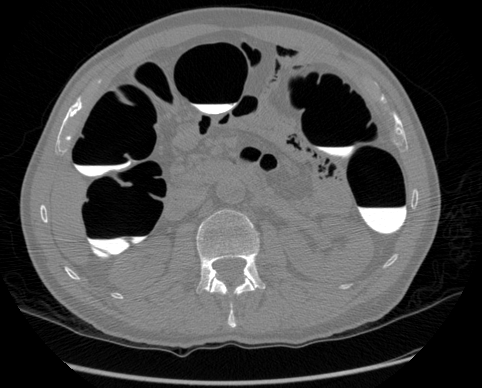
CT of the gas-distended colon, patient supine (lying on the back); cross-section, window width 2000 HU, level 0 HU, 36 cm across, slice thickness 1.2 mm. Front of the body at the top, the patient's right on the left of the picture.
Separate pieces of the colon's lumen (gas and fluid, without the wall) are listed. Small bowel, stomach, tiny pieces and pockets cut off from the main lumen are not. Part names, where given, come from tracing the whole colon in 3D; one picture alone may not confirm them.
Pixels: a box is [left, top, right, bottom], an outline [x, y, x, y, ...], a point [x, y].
Height: about 7 cm above the iliac crests. 4 separate pieces of colon lumen.
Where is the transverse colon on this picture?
Near the midline, [174, 43, 246, 113], 4.8 cm wide, about 10% fluid, tagged (1240 HU), up to 9 mm deep, fluid at [192, 102, 235, 113]; on the patient's left, outline [311, 73, 317, 74, 317, 85, 326, 74, 348, 85, 348, 92, 354, 91, 360, 96, 369, 113, 365, 127, 373, 124, 376, 128, 371, 139, 355, 140, 345, 156, 316, 148, 303, 131, 302, 115, 306, 109, 292, 103, 290, 84], 4.5 cm wide, about 5% fluid, tagged bright, near 1140 HU, up to 10 mm deep, fluid at [315, 144, 353, 156].
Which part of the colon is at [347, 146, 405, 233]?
Descending colon, 3.9 cm wide, about 25% fluid, contrast-tagged, about 1140 HU, up to 22 mm deep, fluid at [358, 205, 405, 233].
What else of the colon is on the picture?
Right colic (hepatic) flexure running into the ascending colon, on the patient's right, outline [127, 85, 140, 90, 152, 104, 155, 141, 144, 158, 135, 159, 124, 152, 122, 156, 130, 163, 110, 169, 101, 177, 114, 180, 120, 187, 131, 187, 133, 183, 123, 180, 120, 173, 152, 161, 161, 171, 152, 177, 164, 181, 165, 192, 163, 196, 147, 192, 162, 203, 162, 208, 146, 237, 103, 258, 94, 253, 88, 241, 82, 212, 89, 201, 90, 185, 101, 176, 80, 172, 72, 153, 79, 138, 85, 137, 82, 131, 91, 111, 106, 93, 112, 92, 125, 105, 136, 104, 120, 88], 4.6 cm wide, fluid fills about 10%, tagged (1060 HU), up to 19 mm deep, fluid at [75, 160, 130, 177] and [88, 234, 146, 258].